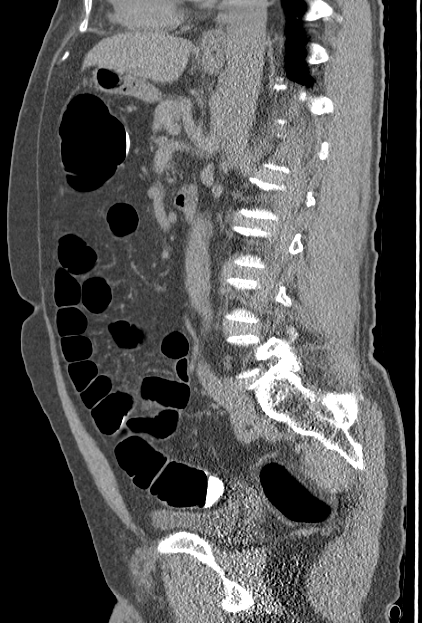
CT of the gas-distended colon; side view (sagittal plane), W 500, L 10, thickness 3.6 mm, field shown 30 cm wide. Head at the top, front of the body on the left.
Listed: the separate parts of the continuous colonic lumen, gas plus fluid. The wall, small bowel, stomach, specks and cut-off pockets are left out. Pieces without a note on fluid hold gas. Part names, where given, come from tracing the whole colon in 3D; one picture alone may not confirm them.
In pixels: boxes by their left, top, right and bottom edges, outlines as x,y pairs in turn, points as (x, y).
Patient supine (lying on the back): fluid settles along the back wall.
The plane lies 3 cm left of the midline. The open lumen of the colon shows in 5 places.
1. Transverse colon: (l=60, t=95, r=129, b=180); 4.3 cm wide; under 5% fluid, tagged (1010 HU), up to 4 mm deep, fluid at (l=125, t=136, r=129, b=144).
2. Transverse colon: (l=69, t=178, r=98, b=189); 0.7 cm wide.
3. Sigmoid colon: outline (130,438,137,438,143,441,153,453,158,453,161,457,159,466,146,487,141,487,134,481,137,472,135,471,130,475,120,465,117,457,116,449,118,445); 2.3 cm wide.
4. Sigmoid colon: (l=151, t=463, r=222, b=506); 2.8 cm wide; about 20% fluid, tagged (1160 HU), up to 14 mm deep, fluid at (l=203, t=472, r=222, b=506).
5. Rectum near the sigmoid colon: outline (271,466,279,468,286,478,292,480,307,496,322,504,326,509,324,517,316,520,295,519,277,507,266,494,261,478,264,469); 2.1 cm wide.